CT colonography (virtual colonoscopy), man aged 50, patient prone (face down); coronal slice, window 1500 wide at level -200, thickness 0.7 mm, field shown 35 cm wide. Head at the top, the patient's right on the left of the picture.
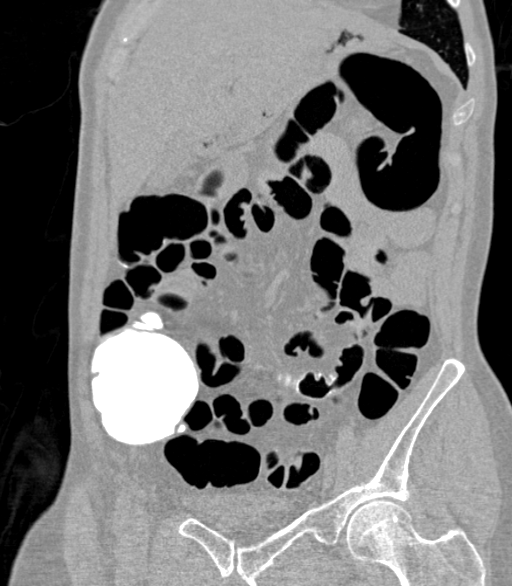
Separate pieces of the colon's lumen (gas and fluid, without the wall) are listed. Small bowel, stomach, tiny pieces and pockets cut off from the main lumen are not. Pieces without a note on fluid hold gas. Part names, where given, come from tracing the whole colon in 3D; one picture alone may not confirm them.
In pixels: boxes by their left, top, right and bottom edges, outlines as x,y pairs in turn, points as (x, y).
10 separate pieces of colon lumen.
| Part | Side | Place | Width | Content |
| --- | --- | --- | --- | --- |
| cecum near the ascending colon | on the patient's right | (l=92, t=312, r=197, b=439) | 6.3 cm | fluid-filled, almost no gas, contrast-tagged, about 880 HU |
| transverse colon | on the patient's right | (l=118, t=194, r=206, b=261) | 3.0 cm | gas |
| sigmoid colon | on the patient's right | (l=165, t=435, r=259, b=488) | 2.9 cm | gas |
| sigmoid colon | near the midline | (l=268, t=467, r=283, b=487) | 0.8 cm | gas |
| transverse colon | near the midline | outline (290,120,292,120,299,126,300,130,307,138,306,141,297,142,293,155,289,159,284,160,279,157,276,150,280,139,285,135) | 1.2 cm | gas |
| sigmoid colon | near the midline | outline (311,453,315,454,318,457,318,467,312,474,308,475,304,480,300,481,297,486,287,487,287,483,290,477,290,468,293,467,298,473,302,467,304,455) | 1.1 cm | gas |
| transverse colon | near the midline | outline (329,82,335,88,335,94,332,95,335,104,334,111,328,121,311,134,299,123,295,117,295,111,302,99,310,91) | 2.3 cm | gas |
| transverse colon | on the patient's left | outline (355,54,405,64,424,78,439,99,437,185,421,204,406,210,376,205,362,187,358,152,365,140,376,137,383,144,378,151,386,152,386,156,375,168,378,172,392,165,399,143,416,129,411,125,403,132,393,130,358,100,340,72,341,64) | 4.1 cm | gas |
| sigmoid colon | on the patient's left | (l=359, t=373, r=397, b=418) | 2.3 cm | gas |
| sigmoid-descending junction | on the patient's left | outline (404,310,426,317,428,334,426,341,420,346,393,346,390,349,412,354,416,359,411,376,406,374,404,377,409,381,403,388,377,364,377,351,386,349,376,344,375,338,390,316) | 2.4 cm | gas |